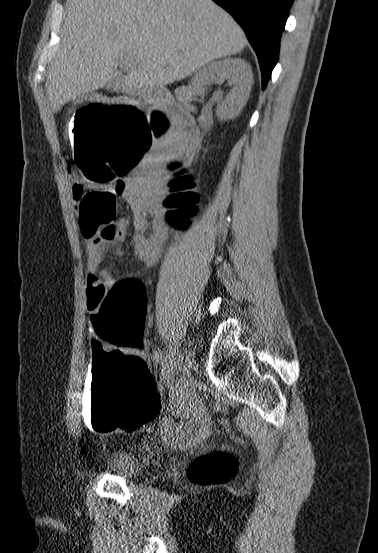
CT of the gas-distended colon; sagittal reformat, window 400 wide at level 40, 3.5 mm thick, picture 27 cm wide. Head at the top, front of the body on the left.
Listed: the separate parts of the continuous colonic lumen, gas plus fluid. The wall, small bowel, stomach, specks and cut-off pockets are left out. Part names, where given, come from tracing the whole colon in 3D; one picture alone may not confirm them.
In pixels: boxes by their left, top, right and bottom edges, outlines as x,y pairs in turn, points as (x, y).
The fluid lies against the front wall of the bowel, so the patient is prone (lying on the front).
The plane lies 5 cm right of the midline. The open lumen of the colon shows in 7 places.
Transverse colon near the hepatic flexure at (l=69, t=105, r=150, b=180): 3.4 cm wide, 5% of it is fluid, tagged (410 HU), up to 5 mm deep, fluid at (l=69, t=117, r=75, b=150). Sigmoid colon at (l=80, t=192, r=114, b=236): 2.1 cm wide, no fluid. Cecum at (l=83, t=342, r=157, b=430): 4.8 cm wide, 10% of it is fluid, tagged (860 HU), up to 8 mm deep, fluid at (l=83, t=357, r=94, b=429). Sigmoid colon at (l=87, t=277, r=102, b=308): 0.9 cm wide, no fluid. Upper cecum or lowest ascending colon at (l=91, t=280, r=144, b=344): 3.1 cm wide, filled with gas. Ascending colon at (l=166, t=193, r=193, b=206): 0.8 cm wide, gas only. Rectum at (l=193, t=457, r=229, b=480): 1.5 cm wide, filled with gas.